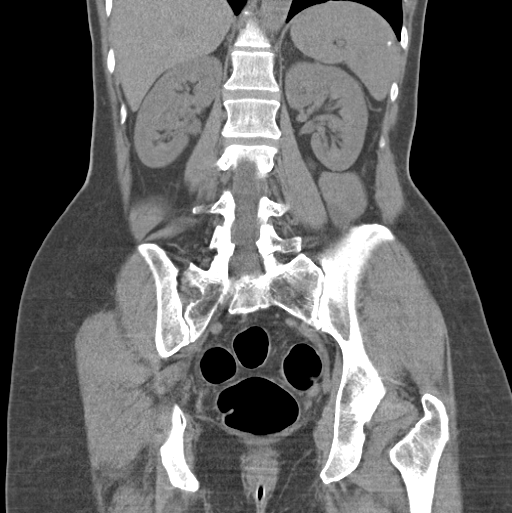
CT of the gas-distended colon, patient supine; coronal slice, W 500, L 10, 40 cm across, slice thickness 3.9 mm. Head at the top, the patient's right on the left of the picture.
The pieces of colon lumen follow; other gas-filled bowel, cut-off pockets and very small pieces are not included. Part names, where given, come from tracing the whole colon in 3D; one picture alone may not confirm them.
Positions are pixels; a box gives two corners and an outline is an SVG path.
4 separate pieces of colon lumen.
1. Rectosigmoid region, near the midline: x1=202 y1=348 x2=234 y2=382; 2.4 cm wide; no fluid.
2. Rectum, near the midline: x1=219 y1=378 x2=297 y2=432; 4.0 cm wide; filled with gas.
3. Sigmoid colon, near the midline: x1=234 y1=328 x2=267 y2=367; 2.3 cm wide; no fluid.
4. Sigmoid colon, on the patient's left: x1=284 y1=345 x2=319 y2=387; 2.2 cm wide; gas only.